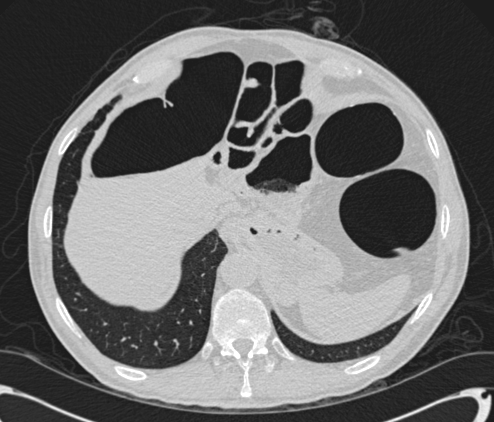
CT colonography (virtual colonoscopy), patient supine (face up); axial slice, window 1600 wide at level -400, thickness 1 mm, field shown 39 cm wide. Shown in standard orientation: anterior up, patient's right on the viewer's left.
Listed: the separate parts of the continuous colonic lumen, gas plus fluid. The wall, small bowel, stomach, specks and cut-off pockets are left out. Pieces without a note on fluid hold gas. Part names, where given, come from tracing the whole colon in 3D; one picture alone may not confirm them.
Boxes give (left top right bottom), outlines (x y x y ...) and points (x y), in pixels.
The slice lies about 18 cm above the top of the iliac crests. Colon lumen: 3 pieces.
Loop of colon, on the patient's right, at outline (222 52 239 58 242 74 230 117 217 142 203 154 162 169 95 175 93 155 118 116 154 98 159 98 164 108 167 104 172 107 174 104 166 93 181 76 183 61): 5.3 cm wide. Loop of colon, on the patient's left, at (315 103 402 176): 5.2 cm wide. Loop of colon, on the patient's left, at (340 169 435 257): 6.0 cm wide.
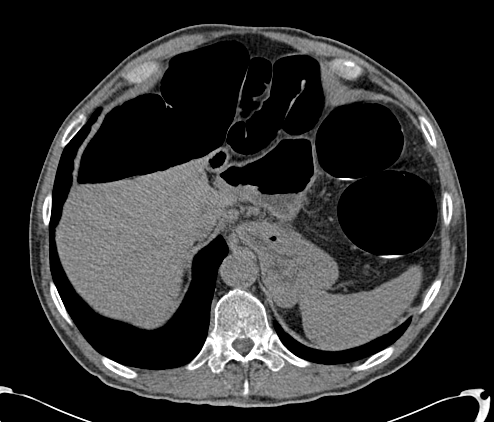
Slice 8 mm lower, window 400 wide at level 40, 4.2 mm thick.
Colon lumen: 3 pieces.
Loop of colon, on the patient's right, at outline (222 43 240 46 247 62 232 118 219 145 162 169 107 180 80 179 85 152 113 110 145 95 159 97 164 109 172 110 174 106 162 93 163 79 172 60): 5.6 cm wide. Loop of colon, on the patient's left, at (317 105 402 177): 4.9 cm wide. Loop of colon, on the patient's left, at (338 172 435 253): 6.2 cm wide, gas, with bright residue at its wall.
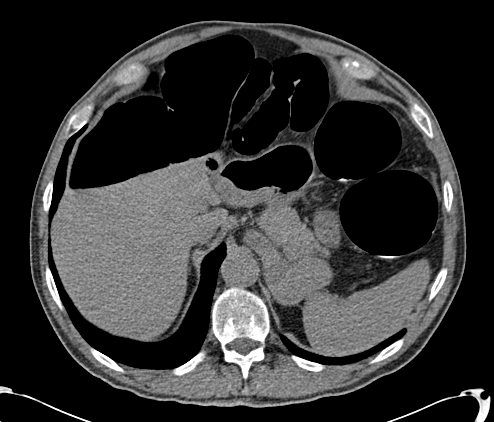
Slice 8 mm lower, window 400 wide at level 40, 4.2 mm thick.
Colon lumen: 3 pieces.
Loop of colon, on the patient's right, at outline (223 37 244 40 252 58 229 99 221 139 213 150 168 160 162 166 113 182 72 186 73 168 82 142 111 107 150 98 161 101 167 114 174 113 176 110 167 102 163 89 164 77 169 75 167 59): 5.4 cm wide. Loop of colon, on the patient's left, at (315 102 399 177): 5.6 cm wide. Loop of colon, on the patient's left, at (341 171 435 254): 6.4 cm wide.